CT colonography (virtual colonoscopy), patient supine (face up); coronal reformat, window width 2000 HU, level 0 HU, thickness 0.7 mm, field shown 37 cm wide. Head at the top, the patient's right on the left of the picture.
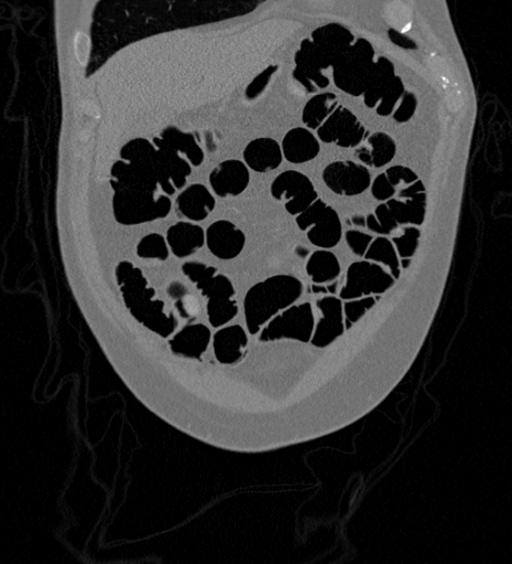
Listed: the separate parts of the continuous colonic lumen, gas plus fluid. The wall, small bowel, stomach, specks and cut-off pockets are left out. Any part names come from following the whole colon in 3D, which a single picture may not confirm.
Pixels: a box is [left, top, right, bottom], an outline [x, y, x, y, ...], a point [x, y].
3 separate pieces of colon lumen.
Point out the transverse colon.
On the patient's right, outline [169, 128, 191, 135, 202, 153, 201, 160, 195, 165, 184, 150, 177, 149, 175, 154, 189, 167, 183, 183, 177, 187, 169, 176, 171, 193, 158, 180, 152, 190, 155, 203, 161, 196, 168, 199, 168, 211, 150, 220, 118, 221, 113, 201, 116, 192, 111, 181, 119, 181, 112, 169, 118, 161, 131, 162, 121, 156, 122, 148, 132, 140, 145, 139, 157, 151, 160, 148, 154, 138, 161, 140], 2.9 cm wide, gas-filled, no fluid; on the patient's left, outline [333, 23, 352, 35, 349, 45, 353, 46, 359, 39, 368, 42, 373, 63, 383, 57, 391, 64, 403, 90, 389, 113, 377, 112, 381, 96, 369, 106, 364, 91, 355, 95, 339, 87, 331, 64, 318, 68, 328, 81, 326, 85, 320, 86, 312, 78, 306, 78, 311, 91, 294, 76, 295, 58, 302, 42, 312, 43, 314, 31], 3.0 cm wide, filled with gas; on the patient's left, outline [405, 93, 406, 95, 410, 94, 414, 99, 415, 104, 413, 112, 405, 120, 398, 120, 395, 118, 394, 115, 403, 102], 1.1 cm wide, filled with gas.